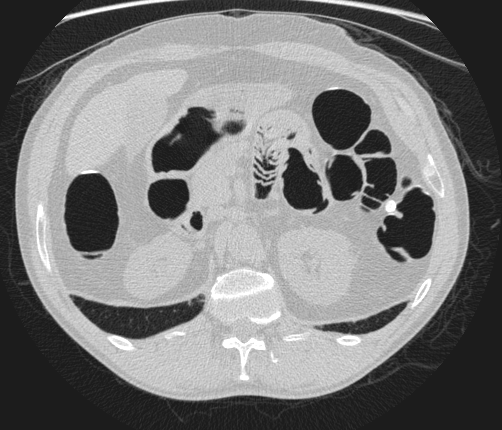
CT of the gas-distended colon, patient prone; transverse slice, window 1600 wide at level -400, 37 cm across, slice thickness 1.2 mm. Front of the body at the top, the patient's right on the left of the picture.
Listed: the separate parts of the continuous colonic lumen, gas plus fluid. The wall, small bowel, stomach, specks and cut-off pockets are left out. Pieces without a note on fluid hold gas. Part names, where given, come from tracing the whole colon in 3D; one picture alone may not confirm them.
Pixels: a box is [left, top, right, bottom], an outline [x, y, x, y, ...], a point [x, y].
Height: about 12 cm above the top of the iliac crests. 3 separate pieces of colon lumen.
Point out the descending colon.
On the patient's left, outline [415, 188, 428, 196, 432, 202, 434, 220, 431, 242, 427, 252, 420, 257, 412, 257, 402, 246, 391, 246, 389, 249, 403, 259, 398, 260, 387, 251, 377, 232, 379, 228, 383, 232, 386, 231, 384, 220, 387, 216, 398, 219, 403, 217, 404, 214, 397, 205], 2.7 cm wide, gas-filled; some tagged residue lies along the wall.
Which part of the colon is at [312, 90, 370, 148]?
Transverse colon, 3.9 cm wide.
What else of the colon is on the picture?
Hepatic flexure, on the patient's right, [65, 174, 117, 251], 3.8 cm wide, gas-filled; some tagged residue lies along the wall.